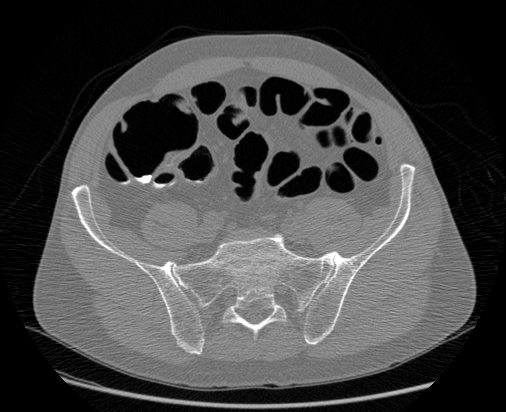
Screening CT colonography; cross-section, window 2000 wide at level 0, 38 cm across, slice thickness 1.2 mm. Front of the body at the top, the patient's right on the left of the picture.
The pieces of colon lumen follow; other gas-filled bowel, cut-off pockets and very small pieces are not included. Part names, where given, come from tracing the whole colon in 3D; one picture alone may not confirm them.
Positions are pixels; a box gives two corners and an outline is an SVG path.
Patient supine (lying on the back): fluid settles along the posterior wall.
Level: about 6 cm below the top of the iliac crests. Colon lumen: 4 pieces.
Upper cecum or lowest ascending colon, on the patient's right, at outline M109 154L116 162L128 183H121L120 180L114 178L109 173L106 166V158Z: 0.9 cm wide, gas only. Cecum near the ascending colon, on the patient's right, at outline M170 94L180 97L172 103L184 114L195 117L197 130L190 146L163 154L152 171L153 180L170 174L174 182L155 187L133 179L134 175L115 146L113 132L118 123L122 133L127 130L128 123L123 117L133 106L147 101L157 103Z: 3.8 cm wide, fluid fills about 5%, tagged (870 HU), fluid at x1=133 y1=172 x2=174 y2=187. Sigmoid colon, near the midline, at outline M250 132L261 136L267 146V151L259 169L254 171L251 176L254 183L251 187L250 195L246 199L237 193L236 188L243 186L233 180V174L243 171L235 162V148L246 134Z: 2.2 cm wide, gas only. Sigmoid-descending junction, on the patient's left, at x1=352 y1=113 x2=370 y2=142: 1.2 cm wide, gas only.